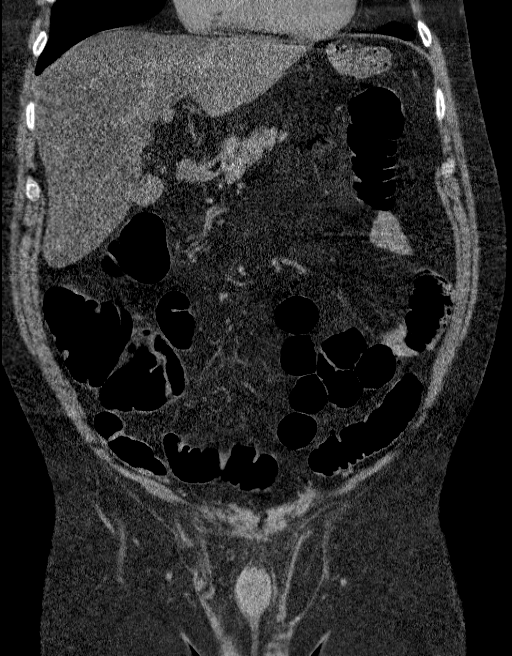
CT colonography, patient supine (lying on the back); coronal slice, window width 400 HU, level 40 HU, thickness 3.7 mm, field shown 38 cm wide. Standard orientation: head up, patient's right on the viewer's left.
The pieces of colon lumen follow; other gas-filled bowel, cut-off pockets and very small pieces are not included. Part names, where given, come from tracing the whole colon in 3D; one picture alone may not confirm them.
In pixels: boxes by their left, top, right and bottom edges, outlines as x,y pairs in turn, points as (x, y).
Colon lumen: 6 pieces.
1. Colon, on the patient's right: outline (57,290,80,296,82,304,93,302,91,311,98,318,102,316,103,306,111,304,121,330,124,314,130,319,129,334,97,385,86,375,81,379,72,375,67,365,71,351,58,344,58,334,47,320,45,301,49,293); 3.8 cm wide; gas-filled, no fluid.
2. Colon, on the patient's right: (l=102, t=354, r=163, b=409); 2.8 cm wide; filled with gas.
3. Colon, on the patient's right: (l=121, t=213, r=168, b=282); 3.0 cm wide; gas only.
4. Colon, near the midline: (l=226, t=451, r=276, b=487); 1.6 cm wide; filled with gas.
5. Colon, on the patient's left: outline (411,377,419,384,419,398,410,418,396,436,369,453,360,451,360,457,354,457,354,461,345,460,345,467,337,463,329,473,311,466,309,460,313,452,319,451,329,439,333,438,341,444,345,429,367,424,399,382,414,382); 2.3 cm wide; no fluid.
6. Colon, on the patient's left: outline (372,89,390,92,398,102,395,110,402,117,399,134,381,139,394,143,395,149,379,156,392,163,378,169,380,173,391,170,391,176,382,178,378,185,391,182,393,188,391,194,376,202,363,189,364,181,354,163,359,155,353,150,348,135,349,127,356,123,353,119,360,116,357,110,350,110,352,104,357,97); 2.8 cm wide; filled with gas.